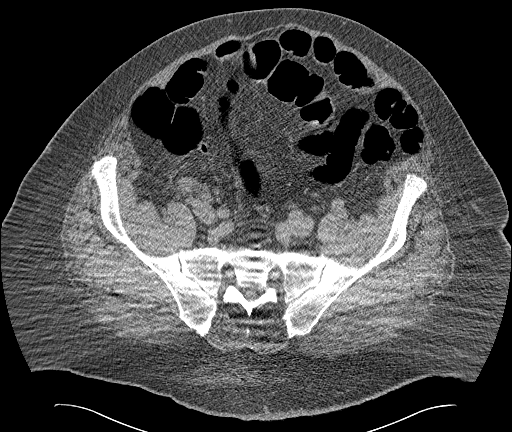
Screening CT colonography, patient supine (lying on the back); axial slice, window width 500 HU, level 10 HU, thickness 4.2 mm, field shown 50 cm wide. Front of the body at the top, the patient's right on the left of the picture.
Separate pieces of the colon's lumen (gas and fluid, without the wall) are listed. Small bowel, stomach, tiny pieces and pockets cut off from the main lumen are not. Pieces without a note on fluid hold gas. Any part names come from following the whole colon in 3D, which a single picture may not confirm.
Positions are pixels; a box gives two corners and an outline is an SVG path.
Height: about 7 cm below the iliac crests. Colon lumen: 5 pieces.
1. Colon, on the patient's right: outline M151 88L163 91L166 100L172 106L173 110L168 121L170 129L179 109L194 112L199 134L193 146L181 152L171 149L164 137L150 133L135 119L133 113L135 103L139 102Z; 3.4 cm wide.
2. Colon, near the midline: x1=255 y1=41 x2=279 y2=77; 2.1 cm wide.
3. Colon, on the patient's left: outline M287 60L301 66L307 72L306 76L308 78L314 75L322 80V85L317 92L301 105L296 103L299 97L298 93L290 100H284L269 90L270 79L281 63Z; 3.1 cm wide.
4. Colon, on the patient's left: outline M325 100H328L327 102L330 111L320 122V120L316 116L309 119H305L301 115V111L303 108L305 109L311 105L318 104Z; 1.5 cm wide.
5. Colon, on the patient's left: x1=363 y1=128 x2=392 y2=162; 2.2 cm wide.
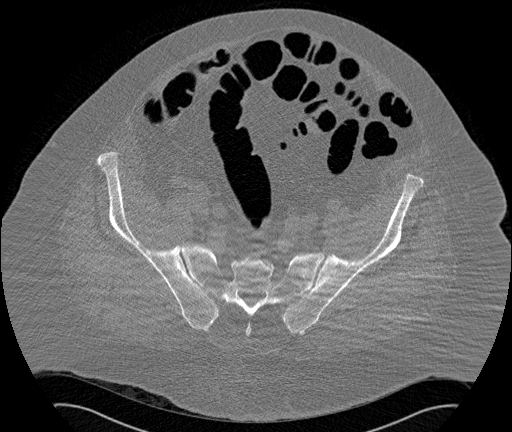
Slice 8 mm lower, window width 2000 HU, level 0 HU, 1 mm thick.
11 separate pieces of colon lumen.
1. Colon, on the patient's right: x1=144 y1=100 x2=161 y2=121; 1.1 cm wide.
2. Colon, near the midline: outline M236 64L247 76L249 85L238 102L241 112L234 128L246 130L252 148L249 154L260 158L270 190L268 213L257 227L244 212L231 186L225 160L213 137L216 133L210 126L213 94L218 90L225 94L228 91L222 86L221 78L228 73L239 83L232 70Z; 3.6 cm wide.
3. Colon, near the midline: x1=243 y1=41 x2=281 y2=79; 3.1 cm wide.
4. Colon, on the patient's left: x1=273 y1=65 x2=306 y2=100; 2.7 cm wide.
5. Colon, on the patient's left: x1=299 y1=122 x2=306 y2=134; 0.6 cm wide.
6. Colon, on the patient's left: outline M310 82H314L318 86V92L315 94V96L306 101L300 100L301 95Z; 1.2 cm wide.
7. Colon, on the patient's left: x1=305 y1=100 x2=326 y2=112; 0.7 cm wide.
8. Colon, on the patient's left: x1=317 y1=110 x2=335 y2=131; 1.6 cm wide.
9. Colon, on the patient's left: x1=335 y1=83 x2=344 y2=93; 0.8 cm wide.
10. Colon, on the patient's left: x1=360 y1=105 x2=368 y2=116; 0.8 cm wide.
11. Colon, on the patient's left: x1=362 y1=122 x2=396 y2=158; 2.3 cm wide.
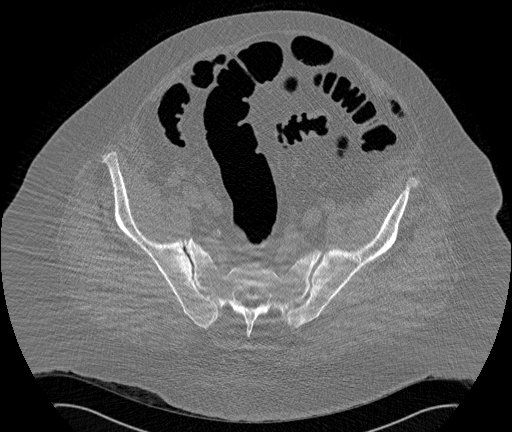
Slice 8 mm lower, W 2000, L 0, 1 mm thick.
The open lumen of the colon shows in 9 places.
1. Colon, near the midline: outline M232 59L254 84L252 92L240 99L249 107L236 125L246 123L251 127L257 144L253 150L265 158L275 191V219L269 233L258 243L250 241L234 221L233 201L206 138V102L220 85L217 77L221 70L227 71Z; 4.7 cm wide; gas, with bright residue at its wall.
2. Colon, near the midline: x1=238 y1=42 x2=282 y2=82; 3.5 cm wide.
3. Colon, on the patient's left: outline M303 113H305V117L307 120H314L320 116H323L325 118L324 127L327 130L324 134H319L314 129H308L307 133L304 130L299 129L298 133L301 140L294 138L293 143L291 144L289 143L283 131L282 130L279 132L277 125L280 124V128L283 130L285 126L288 125L293 115L296 116L295 121L299 123L303 120Z; 1.4 cm wide.
4. Colon, on the patient's left: x1=286 y1=78 x2=296 y2=90; 0.8 cm wide.
5. Colon, on the patient's left: x1=314 y1=75 x2=321 y2=84; 0.5 cm wide.
6. Colon, on the patient's left: outline M328 73L335 74L336 76L328 92H325L323 86L325 78Z; 0.9 cm wide.
7. Colon, on the patient's left: outline M340 77L345 78L349 82V86L347 88L350 91L355 87L358 89L354 96L356 98L361 94L364 95V99L356 107L348 112V106H342L344 100L343 97L337 101L332 98V95Z; 1.3 cm wide.
8. Colon, on the patient's left: outline M367 102H370L372 104L375 110L374 114L361 122L354 121L352 117L353 115L362 107H364Z; 1.3 cm wide.
9. Colon, on the patient's left: x1=362 y1=125 x2=395 y2=151; 2.0 cm wide.